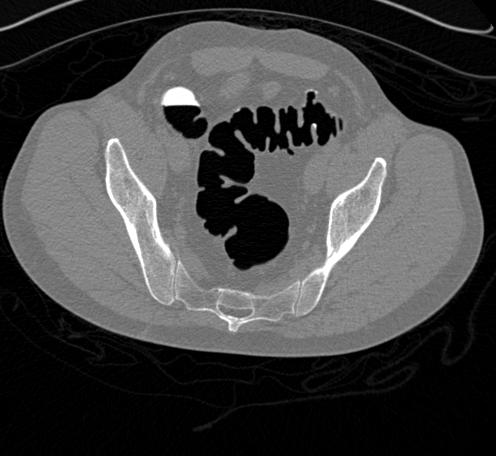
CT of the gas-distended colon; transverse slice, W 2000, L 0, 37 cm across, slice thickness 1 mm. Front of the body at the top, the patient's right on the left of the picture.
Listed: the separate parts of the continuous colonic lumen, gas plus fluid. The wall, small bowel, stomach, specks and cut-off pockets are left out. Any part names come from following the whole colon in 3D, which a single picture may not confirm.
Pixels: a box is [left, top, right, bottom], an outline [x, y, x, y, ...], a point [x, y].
The fluid lies against the anterior wall of the bowel, so the patient is prone (lying on the front).
The slice lies about 10 cm below the top of the iliac crests. The open lumen of the colon shows in 2 places.
| Part | Side | Place | Width | Content |
| --- | --- | --- | --- | --- |
| cecum | on the patient's right | [163, 86, 206, 137] | 2.5 cm | fluid fills about 35%, tagged bright, near 1120 HU, up to 16 mm deep, fluid at [163, 86, 198, 107] |
| sigmoid colon near the rectum | across the midline | outline [310, 92, 311, 103, 334, 119, 335, 134, 331, 131, 323, 144, 316, 122, 309, 125, 307, 145, 295, 145, 286, 130, 293, 153, 278, 144, 270, 151, 268, 135, 263, 150, 253, 148, 238, 128, 233, 131, 253, 155, 253, 173, 246, 182, 219, 174, 220, 187, 246, 189, 234, 204, 251, 195, 265, 197, 288, 222, 286, 242, 273, 257, 240, 268, 225, 246, 237, 226, 213, 234, 198, 214, 198, 194, 205, 189, 198, 183, 201, 154, 226, 154, 212, 145, 210, 133, 242, 108, 252, 113, 254, 124, 257, 109, 269, 108, 279, 134, 279, 111, 286, 114, 290, 106, 301, 128] | 3.7 cm | gas-filled; some tagged residue lies along the wall |